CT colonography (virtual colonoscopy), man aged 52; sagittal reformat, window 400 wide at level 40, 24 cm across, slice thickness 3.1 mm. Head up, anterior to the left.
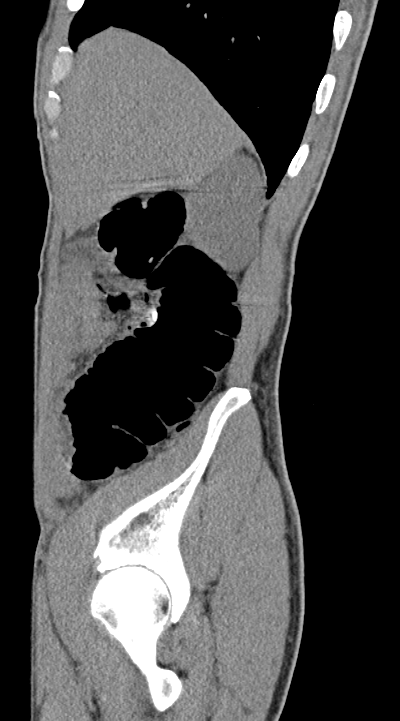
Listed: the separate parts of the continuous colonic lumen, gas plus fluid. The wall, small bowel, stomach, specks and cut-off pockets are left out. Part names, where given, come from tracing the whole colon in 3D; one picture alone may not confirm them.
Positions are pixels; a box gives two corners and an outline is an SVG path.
The fluid lies against the anterior wall of the bowel, so the patient is prone.
The plane lies 7 cm right of the midline. 2 separate pieces of colon lumen.
Stretch from the ascending colon to the cecum at outline M183 246L202 254L234 289L228 304L236 310L238 328L211 330L230 340V354L218 368L198 366L213 381L202 398L183 396L191 405L184 418L167 423L150 409L164 429L157 440L147 442L115 421L109 424L142 447L141 458L123 467L115 463L103 476H72L55 453V411L109 348L130 338L145 341L136 331L155 326L164 292L185 282L151 287L150 278Z: 4.4 cm wide, 5% of it is fluid, untagged (40 HU), up to 14 mm deep, fluid at x1=55 y1=395 x2=77 y2=476. Ascending colon at outline M167 193L175 194L182 201L181 230L175 233L174 242L161 255L158 252L145 259L147 273L130 275L117 264L118 244L114 243L109 249L101 244L102 220L110 214L120 213L124 203L132 199L141 210H149L154 198Z: 2.9 cm wide, gas-filled, no fluid.